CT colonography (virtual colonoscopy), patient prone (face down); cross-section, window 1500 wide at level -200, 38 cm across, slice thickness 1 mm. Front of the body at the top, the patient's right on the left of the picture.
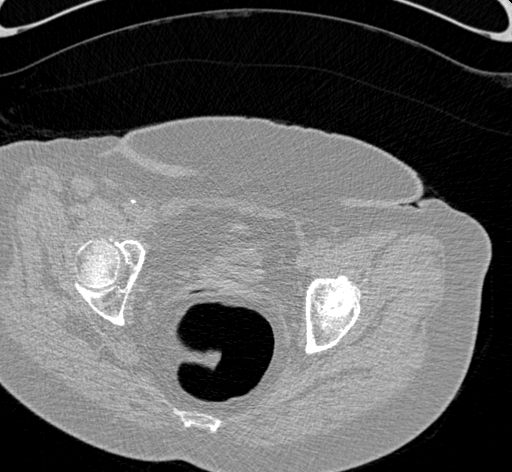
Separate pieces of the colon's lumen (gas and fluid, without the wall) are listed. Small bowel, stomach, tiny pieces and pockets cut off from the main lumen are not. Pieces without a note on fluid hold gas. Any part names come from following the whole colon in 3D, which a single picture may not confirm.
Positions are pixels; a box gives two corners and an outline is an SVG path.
The slice lies about 12 cm below the iliac crests. One piece of colon lumen.
| Part | Place | Width |
| --- | --- | --- |
| colonic loop | x1=178 y1=303 x2=273 y2=400 | 4.0 cm |